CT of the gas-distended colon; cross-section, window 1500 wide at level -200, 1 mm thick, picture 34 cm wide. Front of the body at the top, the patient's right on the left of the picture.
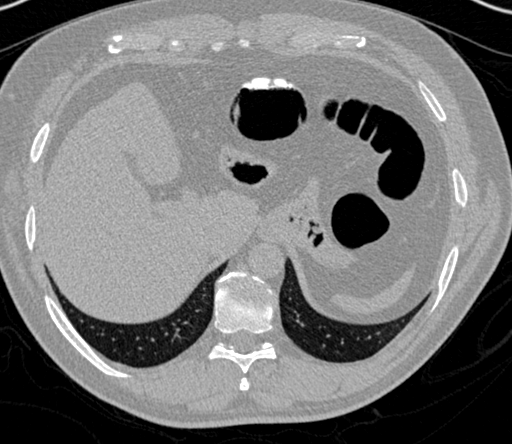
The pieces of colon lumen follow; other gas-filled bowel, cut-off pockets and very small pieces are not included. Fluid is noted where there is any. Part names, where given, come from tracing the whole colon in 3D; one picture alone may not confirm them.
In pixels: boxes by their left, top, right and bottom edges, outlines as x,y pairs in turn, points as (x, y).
The fluid lies against the front wall of the bowel, so the patient is prone (lying on the front).
The slice lies about 22 cm above the top of the iliac crests. 5 separate pieces of colon lumen.
1. Transverse colon, near the midline: (l=238, t=78, r=305, b=139); 3.9 cm wide; about 15% fluid, tagged bright, near 620 HU, up to 9 mm deep, fluid at (l=242, t=78, r=295, b=91).
2. Transverse colon, on the patient's left: (l=325, t=102, r=337, b=118); 0.7 cm wide.
3. Descending colon near the left colic (splenic) flexure, on the patient's left: (l=332, t=194, r=388, b=247); 3.3 cm wide.
4. Transverse colon, on the patient's left: (l=338, t=100, r=367, b=133); 1.5 cm wide.
5. Left colic (splenic) flexure running into the transverse colon, on the patient's left: outline (374,105,403,119,422,146,423,162,418,180,415,187,402,198,385,194,378,184,380,167,392,152,390,147,379,152,371,144,378,127,376,125,366,139,360,136); 2.6 cm wide.